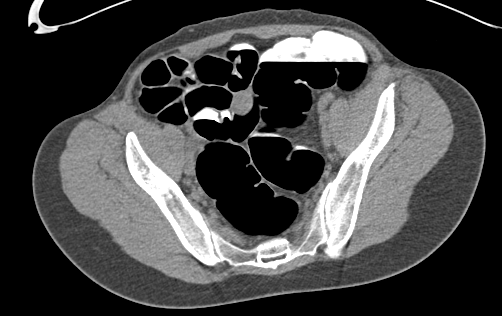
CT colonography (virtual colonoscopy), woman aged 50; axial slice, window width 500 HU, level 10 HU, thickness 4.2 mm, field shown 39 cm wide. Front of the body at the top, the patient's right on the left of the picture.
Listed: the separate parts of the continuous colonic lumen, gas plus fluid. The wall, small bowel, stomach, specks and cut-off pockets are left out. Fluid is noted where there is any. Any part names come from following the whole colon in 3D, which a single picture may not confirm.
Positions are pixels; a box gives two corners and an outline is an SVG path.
Position: prone, as the fluid layers on the front side.
Height: about 8 cm below the top of the iliac crests. 3 separate pieces of colon lumen.
1. Upper rectum or lowest sigmoid colon, near the midline: outline M215 144H228L245 152L248 161L244 168L250 166L259 177L252 184L254 189L264 184L273 199L285 198L295 204V214L286 226L273 233L250 232L236 226L222 212L217 204L219 200L205 190L197 174L199 156Z; 3.7 cm wide.
2. Sigmoid colon, near the midline: outline M253 138H279L287 141L288 149L282 158L284 163L292 161L298 151H308L317 155L321 160L318 177L304 191L281 186L266 178L252 156L249 140Z; 2.4 cm wide; gas-filled; some tagged residue lies along the wall.
3. Sigmoid colon, on the patient's left: outline M316 32H336L358 40L367 54L361 77L352 86H342L341 71L334 65V80L326 86L315 87L306 79L294 78V85H303L308 90L307 109L299 112L294 123L266 120L263 111L270 107L262 103V95L254 87L256 76L266 70L260 65L259 55L275 42Z; 3.5 cm wide; fluid fills about 40%, tagged bright, near 350 HU, up to 25 mm deep, fluid at x1=259 y1=32 x2=367 y2=63.